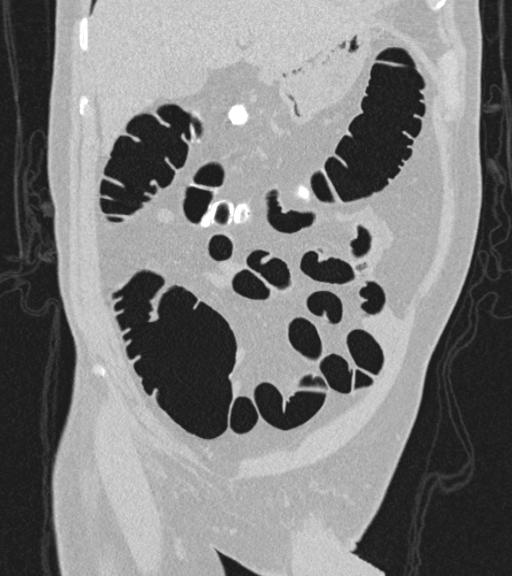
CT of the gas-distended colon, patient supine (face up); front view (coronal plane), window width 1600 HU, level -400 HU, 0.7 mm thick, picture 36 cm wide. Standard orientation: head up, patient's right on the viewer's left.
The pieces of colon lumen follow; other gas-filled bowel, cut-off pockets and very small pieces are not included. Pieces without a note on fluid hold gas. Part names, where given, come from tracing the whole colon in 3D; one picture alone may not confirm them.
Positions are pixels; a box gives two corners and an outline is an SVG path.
The open lumen of the colon shows in 6 places.
1. Ascending colon near the right colic (hepatic) flexure, on the patient's right: outline M168 105L177 106L191 120L189 138L183 131L179 136L187 146L182 166L177 168L165 155L163 160L174 172L168 184L161 186L152 178L148 184L155 191H144L148 199L141 201L133 212H104L101 199H114L101 193L102 181L122 189L125 186L105 174L116 141L121 136L140 143L141 139L128 132L127 126L134 117L144 114L170 128L171 124L158 113Z; 3.0 cm wide.
2. Cecum near the ascending colon, on the patient's right: outline M142 271L160 276L163 281L148 300V322L159 319L163 294L177 286L196 299L193 309L203 302L223 318L232 332L234 362L227 375L231 399L226 427L217 436L201 437L176 422L158 403L157 387L149 394L144 389L143 377L134 367L142 356L128 355L127 346L132 339L124 336L131 328L120 326L117 316L125 309H116L115 305L123 295L115 297L114 293Z; 6.3 cm wide.
3. Transverse colon, near the midline: outline M208 164H217L223 174L218 188L211 193L209 200L211 206L222 201L234 209L236 214L237 210L243 207L247 210L244 220H236L233 213L230 212L228 219L223 222L217 221L203 225L201 217L198 221L193 222L186 215L184 209L186 192L189 186L197 183L194 178L198 171Z; 1.9 cm wide; about 20% fluid, tagged bright, near 690 HU, fluid at x1=201 y1=202 x2=244 y2=225.
4. Right colic (hepatic) flexure, near the midline: x1=230 y1=106 x2=246 y2=123; 1.0 cm wide; filled with fluid, contrast-tagged, about 1280 HU.
5. Transverse colon, on the patient's left: outline M318 172L324 178L327 188L331 195V200H322L318 198L313 190L311 182L312 177Z; 1.0 cm wide.
6. Transverse colon near the left colic (splenic) flexure, on the patient's left: outline M388 48L402 49L422 79L423 86L418 90L422 98L418 100L423 103L424 112L412 114L420 121V128L414 137L406 130L401 131L412 140L405 146L411 152L400 160L399 170L386 178L381 189L343 200L325 164L334 158L348 167L336 149L344 136L353 137L349 126L364 112L362 101L368 96L366 90L374 64L408 66L377 59Z; 3.8 cm wide.